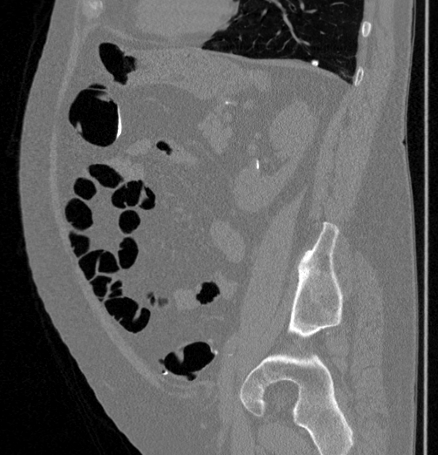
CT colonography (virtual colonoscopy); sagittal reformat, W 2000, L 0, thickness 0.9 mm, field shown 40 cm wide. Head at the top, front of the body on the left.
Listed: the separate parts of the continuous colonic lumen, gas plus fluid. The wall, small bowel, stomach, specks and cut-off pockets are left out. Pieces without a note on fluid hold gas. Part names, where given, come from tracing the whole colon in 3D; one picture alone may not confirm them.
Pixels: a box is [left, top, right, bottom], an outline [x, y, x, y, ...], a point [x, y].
Patient supine (lying on the back): fluid settles along the back wall.
The plane lies 6 cm left of the midline. The open lumen of the colon shows in 2 places.
| Part | Place | Width | Content |
| --- | --- | --- | --- |
| transverse colon near the splenic flexure | [69, 90, 121, 145] | 3.7 cm | 5% of it is fluid, tagged (980 HU), up to 6 mm deep, fluid at [115, 117, 121, 138] |
| sigmoid colon | outline [193, 343, 207, 344, 209, 351, 213, 356, 209, 362, 200, 369, 190, 371, 189, 372, 194, 377, 189, 379, 190, 377, 186, 374, 177, 374, 168, 369, 164, 361, 165, 358, 172, 353, 177, 361, 180, 364, 182, 363, 184, 361, 185, 347] | 2.3 cm | gas-filled; some tagged residue lies along the wall |